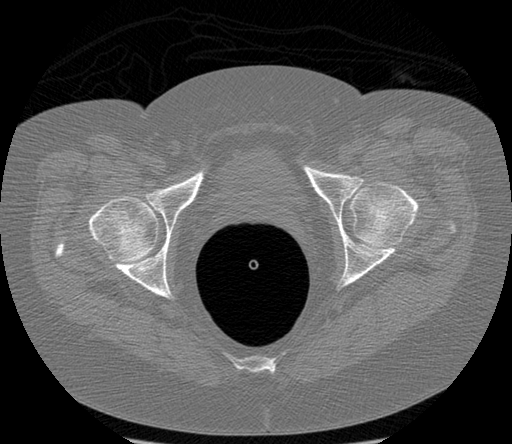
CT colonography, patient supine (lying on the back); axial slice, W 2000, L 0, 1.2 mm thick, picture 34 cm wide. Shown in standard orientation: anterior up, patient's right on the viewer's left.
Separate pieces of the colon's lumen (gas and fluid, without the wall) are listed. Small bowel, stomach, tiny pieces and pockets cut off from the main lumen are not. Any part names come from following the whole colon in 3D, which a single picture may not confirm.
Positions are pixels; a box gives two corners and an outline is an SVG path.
Height: about 14 cm below the iliac crests. One piece of colon lumen.
Rectum, across the midline, at x1=196 y1=224 x2=308 y2=345: 7.3 cm wide, gas-filled, no fluid.